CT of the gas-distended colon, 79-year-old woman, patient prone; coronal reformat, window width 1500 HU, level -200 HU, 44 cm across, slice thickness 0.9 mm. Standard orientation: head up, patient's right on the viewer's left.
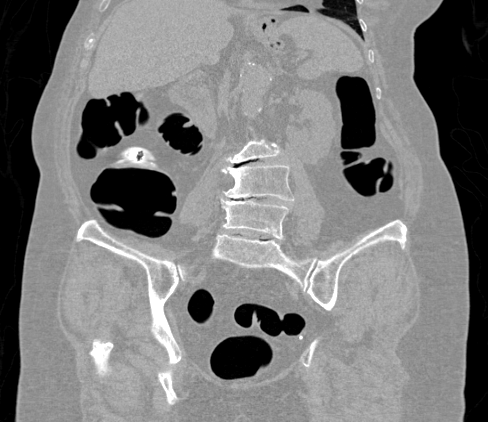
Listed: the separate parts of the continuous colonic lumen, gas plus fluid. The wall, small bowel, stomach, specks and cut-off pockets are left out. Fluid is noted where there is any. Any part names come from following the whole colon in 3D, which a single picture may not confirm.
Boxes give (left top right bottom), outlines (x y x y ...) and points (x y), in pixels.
Colon lumen: 8 pieces.
1. Right colic (hepatic) flexure, on the patient's right: outline (121 93 130 93 141 103 146 110 146 119 139 121 141 108 138 107 134 112 134 129 128 134 124 133 119 121 115 120 113 125 120 139 108 146 94 145 94 156 82 157 77 147 83 134 82 116 88 101 102 99 109 107 111 101 107 98 112 95 120 97); 2.9 cm wide.
2. Cecum near the ascending colon, on the patient's right: (91 168 175 237); 4.2 cm wide.
3. Rectosigmoid region: (188 289 213 321); 2.1 cm wide.
4. Rectum, near the midline: (211 337 271 378); 3.6 cm wide.
5. Sigmoid colon, near the midline: outline (242 304 256 304 270 309 276 313 280 321 284 319 286 314 297 314 304 321 304 325 296 334 287 334 282 329 274 336 261 328 261 320 258 320 257 312 254 310 251 314 250 325 247 327 242 326 235 319 235 312); 1.8 cm wide.
6. Descending colon running into the splenic flexure, on the patient's left: (336 77 374 148); 2.9 cm wide.
7. Descending colon, on the patient's left: (341 151 358 164); 0.9 cm wide.
8. Descending colon, on the patient's left: outline (376 158 382 158 384 160 382 166 382 172 384 174 388 172 390 164 391 166 388 172 392 178 391 185 387 190 381 191 380 185 384 177 380 176 374 183 374 192 372 194 361 194 348 181 344 170 360 163 367 165); 2.3 cm wide.